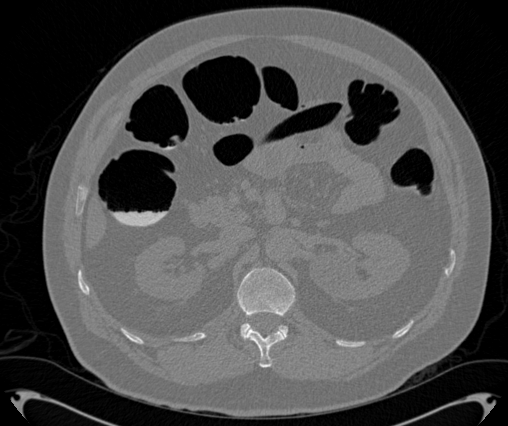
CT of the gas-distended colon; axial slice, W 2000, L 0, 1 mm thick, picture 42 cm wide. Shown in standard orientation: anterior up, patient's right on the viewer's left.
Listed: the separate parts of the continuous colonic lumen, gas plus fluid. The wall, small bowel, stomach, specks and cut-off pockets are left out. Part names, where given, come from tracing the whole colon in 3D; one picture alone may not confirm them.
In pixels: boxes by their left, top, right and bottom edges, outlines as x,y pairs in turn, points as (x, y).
Patient supine (lying on the back): fluid settles along the posterior wall.
Level: about 10 cm above the top of the iliac crests. Colon lumen: 5 pieces.
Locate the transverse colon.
On the patient's right, (l=126, t=85, r=187, b=146), 4.0 cm wide, gas, with bright residue at its wall; on the patient's right, (l=183, t=56, r=259, b=123), 5.0 cm wide, no fluid; on the patient's left, outline (357,80,363,82,361,94,368,84,382,86,380,93,382,95,386,91,391,92,397,101,392,111,398,110,397,115,388,122,382,122,378,126,376,136,364,144,353,141,345,129,346,123,354,117,349,103,349,86), 2.9 cm wide, filled with gas.
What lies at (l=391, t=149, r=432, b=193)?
Descending colon, 2.6 cm wide, gas only.
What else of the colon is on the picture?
Ascending colon near the right colic (hepatic) flexure, on the patient's right, (l=99, t=150, r=175, b=226), 5.3 cm wide, 15% of it is fluid, contrast-tagged, about 440 HU, up to 15 mm deep, fluid at (l=112, t=209, r=166, b=226).